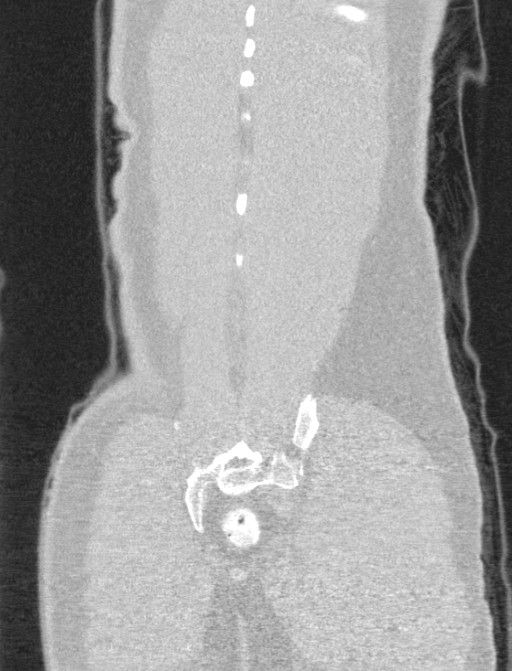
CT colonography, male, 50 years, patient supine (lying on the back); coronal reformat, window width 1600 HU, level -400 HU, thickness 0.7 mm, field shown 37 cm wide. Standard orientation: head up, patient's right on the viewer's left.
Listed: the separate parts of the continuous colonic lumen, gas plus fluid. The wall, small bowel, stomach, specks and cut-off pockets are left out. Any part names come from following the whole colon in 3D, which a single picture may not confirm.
Positions are pixels; a box gives two corners and an outline is an SVG path.
One piece of colon lumen.
Rectum at x1=219 y1=509 x2=260 y2=546: 2.6 cm wide, fluid-filled, almost no gas, tagged (420 HU).